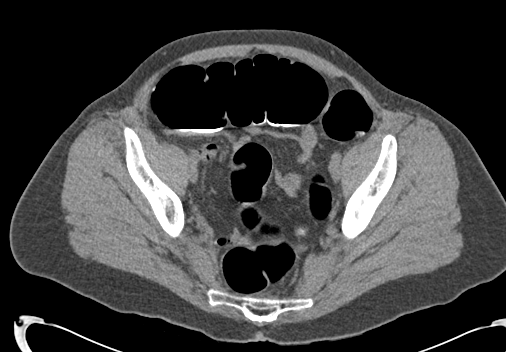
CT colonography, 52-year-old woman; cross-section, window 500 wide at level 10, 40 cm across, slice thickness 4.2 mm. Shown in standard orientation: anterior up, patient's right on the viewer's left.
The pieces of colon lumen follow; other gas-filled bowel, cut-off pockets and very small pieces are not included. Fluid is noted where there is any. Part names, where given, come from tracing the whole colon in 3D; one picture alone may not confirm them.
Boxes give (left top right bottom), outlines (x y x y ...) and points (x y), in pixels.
The fluid lies against the back wall of the bowel, so the patient is supine.
The slice lies about 10 cm below the top of the iliac crests. The open lumen of the colon shows in 5 places.
1. Transverse colon, across the midline: (153 55 327 132); 4.5 cm wide; under 5% fluid, tagged (400 HU), up to 5 mm deep, fluid at (174 126 221 132).
2. Sigmoid colon, near the midline: (224 246 292 291); 2.8 cm wide.
3. Sigmoid colon, near the midline: (233 144 270 199); 2.0 cm wide.
4. Sigmoid colon, on the patient's left: (312 187 329 215); 1.4 cm wide.
5. Sigmoid colon, on the patient's left: (324 91 371 139); 2.8 cm wide.